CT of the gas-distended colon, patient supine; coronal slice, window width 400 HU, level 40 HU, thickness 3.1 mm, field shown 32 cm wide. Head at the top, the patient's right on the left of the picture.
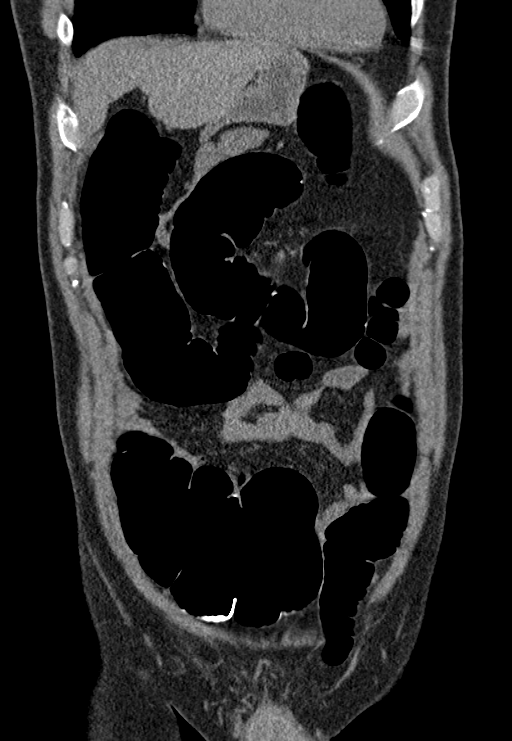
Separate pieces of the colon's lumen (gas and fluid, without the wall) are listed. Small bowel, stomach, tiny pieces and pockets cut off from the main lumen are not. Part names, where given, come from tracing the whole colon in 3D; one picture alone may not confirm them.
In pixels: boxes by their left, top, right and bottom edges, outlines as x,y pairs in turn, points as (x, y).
The open lumen of the colon shows in 7 places.
Loop of colon, on the patient's right, at outline (123,112,139,114,159,139,178,149,170,169,159,170,166,178,153,214,157,221,150,242,126,257,134,259,149,252,160,259,186,311,189,337,183,344,185,348,194,340,202,340,219,357,218,348,226,331,235,327,246,331,251,347,245,351,250,361,245,386,227,400,175,404,149,396,128,370,123,345,97,292,95,280,108,270,91,273,82,203,94,154,112,119): 4.6 cm wide, no fluid. Loop of colon, across the midline, at (l=112, t=434, r=321, b=623): 6.3 cm wide, gas, with bright residue at its wall. Loop of colon, near the midline, at outline (248,154,273,155,290,163,299,175,297,192,261,217,261,224,249,242,239,246,226,230,214,234,232,247,230,255,222,257,223,262,233,265,235,259,243,259,253,268,257,282,270,288,254,319,239,316,240,308,228,317,197,310,181,288,172,256,179,209,204,177,220,164): 4.3 cm wide, gas-filled, no fluid. Loop of colon, on the patient's left, at outline (328,232,344,234,354,241,365,263,362,332,349,347,332,355,279,337,263,319,276,295,291,293,301,302,304,313,298,330,302,333,307,328,308,289,315,260,315,254,309,250,314,240): 3.5 cm wide, filled with gas. Loop of colon, on the patient's left, at (l=299, t=87, r=347, b=171): 3.0 cm wide, filled with gas. Loop of colon, on the patient's left, at outline (392,497,406,503,398,544,390,554,374,559,365,556,362,560,371,566,368,581,360,588,362,594,352,598,350,614,337,614,349,619,349,632,339,633,349,638,350,645,341,660,331,662,325,651,333,633,325,627,321,605,326,582,327,529,354,507): 3.2 cm wide, gas only. Loop of colon, on the patient's left, at (l=363, t=408, r=413, b=495): 3.2 cm wide, filled with gas.